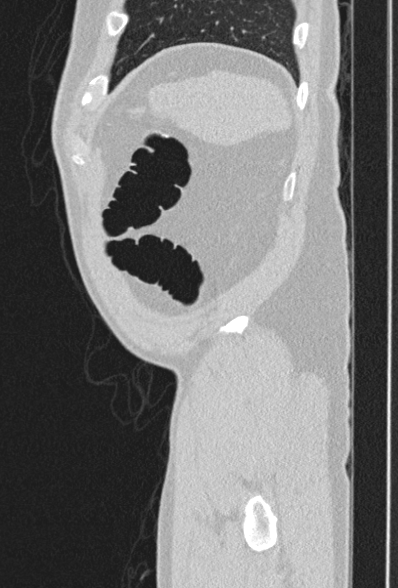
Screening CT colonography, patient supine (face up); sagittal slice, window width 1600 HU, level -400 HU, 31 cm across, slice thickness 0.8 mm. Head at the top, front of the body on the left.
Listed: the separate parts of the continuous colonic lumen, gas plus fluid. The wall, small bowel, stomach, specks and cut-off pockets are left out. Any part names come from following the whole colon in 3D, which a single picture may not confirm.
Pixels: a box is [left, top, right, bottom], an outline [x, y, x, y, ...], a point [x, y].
The plane lies 13 cm left of the midline. 2 separate pieces of colon lumen.
1. Descending colon: outline [154, 135, 173, 138, 183, 146, 190, 169, 187, 181, 183, 185, 173, 184, 179, 190, 179, 197, 165, 209, 159, 204, 159, 215, 151, 223, 129, 225, 122, 233, 112, 236, 104, 226, 103, 212, 111, 208, 111, 201, 117, 200, 114, 194, 121, 186, 119, 181, 123, 175, 128, 171, 138, 173, 130, 167, 137, 165, 132, 161, 134, 153, 139, 149, 150, 154, 155, 151, 146, 143]; 3.3 cm wide; gas-filled, no fluid.
2. Descending colon near the sigmoid colon: outline [147, 235, 159, 238, 161, 242, 169, 241, 174, 250, 180, 246, 190, 255, 192, 262, 196, 261, 202, 280, 192, 302, 173, 298, 158, 280, 149, 283, 113, 263, 113, 256, 107, 252, 108, 243, 130, 239, 137, 246, 139, 240]; 3.2 cm wide; gas only.